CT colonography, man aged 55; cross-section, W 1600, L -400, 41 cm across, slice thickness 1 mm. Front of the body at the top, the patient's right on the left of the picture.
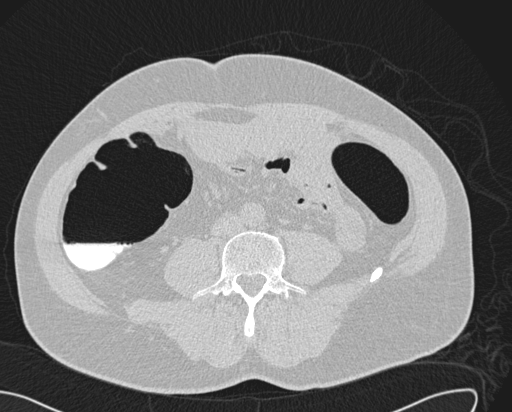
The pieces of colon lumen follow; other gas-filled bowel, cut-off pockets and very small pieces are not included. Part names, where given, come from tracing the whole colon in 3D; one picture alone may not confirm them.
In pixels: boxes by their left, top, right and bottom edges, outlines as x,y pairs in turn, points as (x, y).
The fluid lies against the back wall of the bowel, so the patient is supine (lying on the back).
The slice lies at the iliac crests. 2 separate pieces of colon lumen.
| Part | Side | Place | Width | Content |
| --- | --- | --- | --- | --- |
| loop of colon | on the patient's right | outline (135,133,146,134,159,149,184,158,192,176,190,190,174,207,163,204,167,216,153,233,130,241,130,246,103,267,80,268,70,260,64,247,63,223,69,195,89,163,101,171,107,168,95,158,103,145,124,139,130,148,137,148,130,137) | 6.4 cm | fluid fills about 10%, tagged bright, near 670 HU, up to 24 mm deep, fluid at (l=64, t=241, r=130, b=270) |
| loop of colon | on the patient's left | outline (346,143,374,148,384,154,402,175,407,188,407,209,398,221,388,223,381,220,343,182,333,165,332,155,337,147) | 3.8 cm | no fluid |